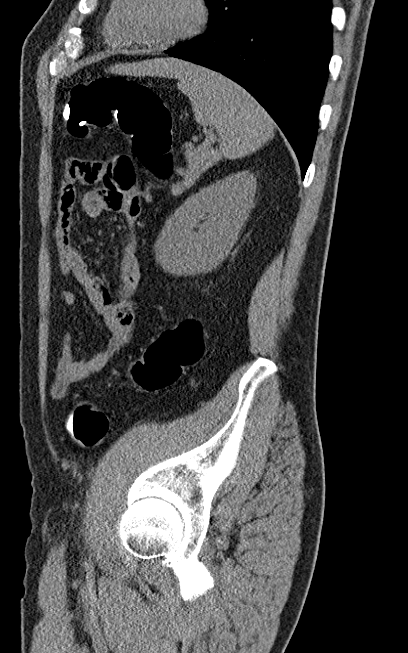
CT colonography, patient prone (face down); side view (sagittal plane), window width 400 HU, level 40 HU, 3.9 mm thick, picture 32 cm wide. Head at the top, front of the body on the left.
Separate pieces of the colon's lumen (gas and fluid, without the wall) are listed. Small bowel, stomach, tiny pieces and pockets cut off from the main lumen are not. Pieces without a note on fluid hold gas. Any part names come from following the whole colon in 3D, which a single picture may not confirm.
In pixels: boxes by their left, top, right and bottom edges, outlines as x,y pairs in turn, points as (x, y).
The plane lies 9 cm left of the midline. Colon lumen: 3 pieces.
| Part | Place | Width | Content |
| --- | --- | --- | --- |
| descending colon running into the splenic flexure | outline (101,79,131,82,159,99,170,125,168,149,159,155,170,157,166,174,155,171,138,155,135,133,121,127,115,106,109,108,110,119,105,125,85,121,80,126,85,128,83,134,71,132,64,111,73,98,73,89,89,87) | 3.4 cm | under 5% fluid, tagged (1660 HU), up to 5 mm deep, fluid at (l=64, t=104, r=70, b=120) |
| sigmoid colon | (l=67, t=409, r=107, b=443) | 2.3 cm | about 10% fluid, tagged bright, near 370 HU, up to 6 mm deep, fluid at (l=67, t=415, r=74, b=433) |
| junction of the sigmoid and descending colon | outline (188,323,194,324,200,334,202,349,198,357,190,362,178,362,179,373,162,386,149,389,141,384,135,376,137,363,144,366,145,355,153,345,166,334) | 2.6 cm | gas |